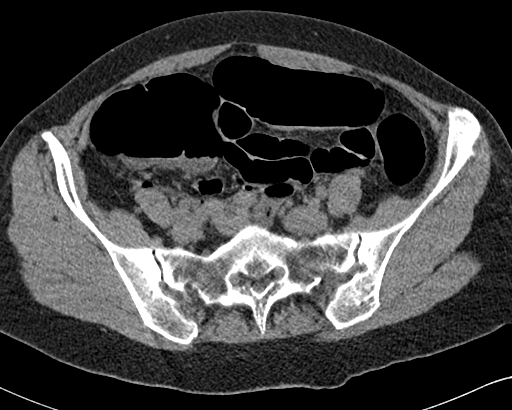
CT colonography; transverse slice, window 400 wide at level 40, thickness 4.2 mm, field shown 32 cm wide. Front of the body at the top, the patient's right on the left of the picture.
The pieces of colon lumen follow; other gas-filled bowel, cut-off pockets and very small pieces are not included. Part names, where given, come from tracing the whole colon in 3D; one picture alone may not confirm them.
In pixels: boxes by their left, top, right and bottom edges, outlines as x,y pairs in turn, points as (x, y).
Position: supine (lying on the back), as the fluid layers on the posterior side.
Height: about 6 cm below the iliac crests. Colon lumen: 3 pieces.
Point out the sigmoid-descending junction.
On the patient's left, (l=378, t=117, r=423, b=180), 2.5 cm wide, gas only.
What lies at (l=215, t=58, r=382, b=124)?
Transverse colon, 3.5 cm wide, filled with gas.
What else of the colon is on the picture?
Cecum near the ascending colon, on the patient's right, (l=92, t=74, r=220, b=173), 4.2 cm wide, about 10% fluid, untagged (20 HU), up to 9 mm deep, fluid at (l=131, t=155, r=170, b=169) and (l=187, t=155, r=214, b=173).